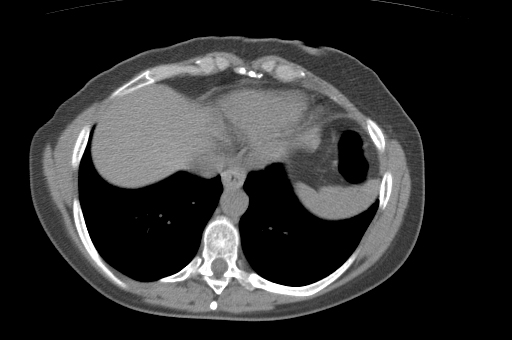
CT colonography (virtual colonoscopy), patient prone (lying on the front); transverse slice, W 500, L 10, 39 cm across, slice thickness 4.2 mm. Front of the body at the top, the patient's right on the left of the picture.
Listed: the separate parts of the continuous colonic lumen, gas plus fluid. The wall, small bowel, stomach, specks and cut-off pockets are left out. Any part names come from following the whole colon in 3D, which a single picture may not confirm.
In pixels: boxes by their left, top, right and bottom edges, outlines as x,y pairs in turn, points as (x, y).
Level: about 21 cm above the top of the iliac crests. One piece of colon lumen.
1. Left colic (splenic) flexure, on the patient's left: (l=340, t=135, r=365, b=179); 1.7 cm wide; gas only.